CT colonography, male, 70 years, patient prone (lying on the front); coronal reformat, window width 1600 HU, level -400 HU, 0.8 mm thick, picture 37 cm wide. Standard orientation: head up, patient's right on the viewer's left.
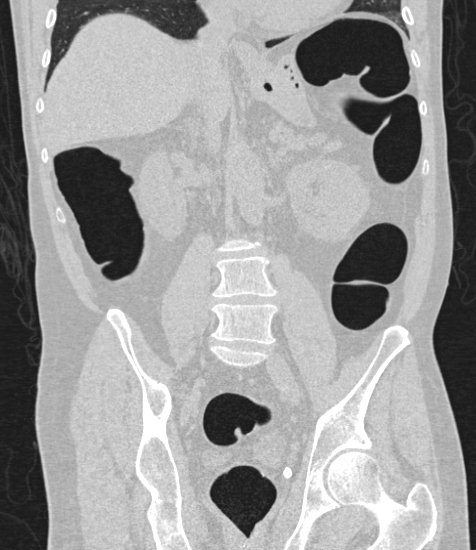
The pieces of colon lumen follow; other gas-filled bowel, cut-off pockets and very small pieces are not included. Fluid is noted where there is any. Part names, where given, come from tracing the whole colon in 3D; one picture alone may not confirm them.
Positions are pixels; a box gives two corners and an outline is an SVG path.
7 separate pieces of colon lumen.
1. Colonic loop, on the patient's right: outline M80 147H92L116 160L119 170L131 178L127 191L142 224V247L134 268L116 279L108 278L102 271L111 260L98 263L89 253L80 224L58 184L55 157Z; 4.8 cm wide.
2. Colonic loop, near the midline: outline M225 393L247 398L255 405L266 409L269 418L261 423L256 420L251 429L245 433L236 426L233 430L236 439L231 444L219 445L208 437L204 428V415L210 401Z; 2.8 cm wide.
3. Rectum, near the midline: outline M239 466L257 470L262 477L269 480L275 490L272 504L254 523L248 537L212 500L210 492L219 476Z; 4.1 cm wide.
4. Colonic loop, on the patient's left: x1=296 y1=18 x2=409 y2=96; 4.2 cm wide.
5. Colonic loop, on the patient's left: x1=332 y1=285 x2=387 y2=329; 3.4 cm wide.
6. Colonic loop, on the patient's left: x1=334 y1=223 x2=406 y2=283; 4.1 cm wide.
7. Colonic loop, on the patient's left: outline M405 94L416 101L420 146L410 173L400 181L391 182L380 175L374 159L375 139L389 123L391 115L368 133L348 118L345 109L350 100L381 104Z; 3.5 cm wide.